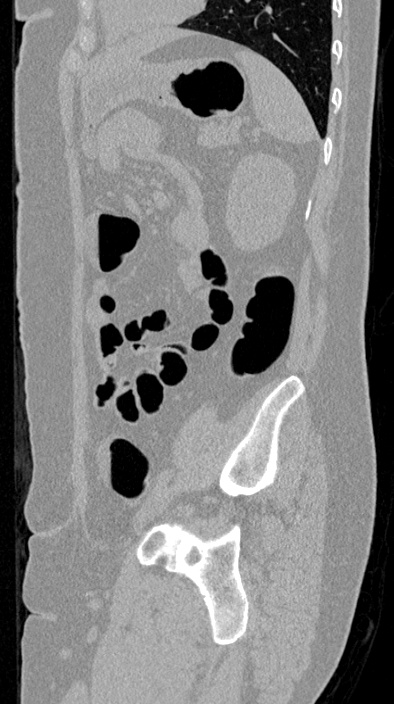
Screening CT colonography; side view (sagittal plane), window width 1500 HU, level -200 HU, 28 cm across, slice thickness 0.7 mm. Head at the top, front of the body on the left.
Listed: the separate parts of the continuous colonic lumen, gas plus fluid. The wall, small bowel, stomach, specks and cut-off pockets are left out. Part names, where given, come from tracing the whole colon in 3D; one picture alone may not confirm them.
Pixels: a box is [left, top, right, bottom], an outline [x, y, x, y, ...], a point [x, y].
Patient prone (lying on the front): fluid settles along the front wall.
The plane lies 7 cm left of the midline. Colon lumen: 3 pieces.
| Part | Place | Width | Content |
| --- | --- | --- | --- |
| transverse colon | [81, 215, 138, 271] | 3.1 cm | about 30% fluid, untagged (0 HU), up to 13 mm deep, fluid at [81, 217, 99, 264] |
| sigmoid colon | [94, 439, 147, 497] | 3.1 cm | about 30% fluid, untagged (10 HU), up to 14 mm deep, fluid at [94, 439, 113, 483] |
| descending colon | [232, 276, 293, 373] | 2.9 cm | filled with gas |